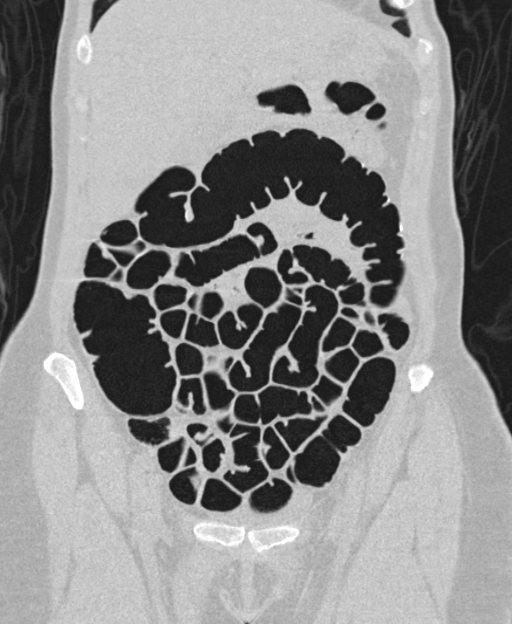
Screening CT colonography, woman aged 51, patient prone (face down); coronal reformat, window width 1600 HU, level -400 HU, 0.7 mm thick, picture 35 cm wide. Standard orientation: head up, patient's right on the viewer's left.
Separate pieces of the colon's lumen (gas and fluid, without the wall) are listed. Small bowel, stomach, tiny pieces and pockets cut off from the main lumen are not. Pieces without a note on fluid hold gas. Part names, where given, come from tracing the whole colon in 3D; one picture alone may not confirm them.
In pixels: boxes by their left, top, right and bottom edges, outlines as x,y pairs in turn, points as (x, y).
Colon lumen: 6 pieces.
1. Cecum, on the patient's right: (l=74, t=281, r=175, b=415); 4.5 cm wide.
2. Transverse colon, across the midline: outline (301,129,333,140,343,151,341,163,351,157,366,176,374,172,382,180,381,206,395,207,395,234,402,242,395,251,402,273,387,305,373,302,371,292,393,281,368,279,370,265,381,260,363,258,376,242,351,240,363,222,348,226,345,212,340,219,326,216,320,207,326,191,314,204,302,202,296,195,301,179,293,187,285,175,288,192,281,198,265,185,265,206,250,200,253,212,242,218,236,213,230,230,206,243,154,244,140,232,148,212,137,211,136,204,163,172,181,167,192,174,190,189,167,194,185,196,183,217,190,222,195,218,191,194,199,186,210,191,202,172,217,153,241,139,253,146,258,133,274,131,283,138); 3.8 cm wide; gas, with bright residue at its wall.
3. Sigmoid colon, on the patient's left: outline (337,416,343,417,357,427,359,438,354,444,346,444,344,451,336,446,333,447,339,459,329,480,319,486,302,483,295,472,296,455,302,453,315,438,324,439,323,431,328,429,330,421); 2.5 cm wide.
4. Splenic flexure, on the patient's left: outline (332,82,337,83,339,87,348,82,358,83,368,89,374,97,369,102,362,104,358,109,353,110,350,113,344,113,339,108,339,105,326,93,328,85); 1.9 cm wide.
5. Sigmoid colon, on the patient's left: outline (374,358,389,359,394,366,394,376,382,409,373,414,371,423,363,425,349,415,343,409,343,405,350,399,348,391,358,372,365,363); 2.6 cm wide.
6. Splenic flexure, on the patient's left: (l=366, t=104, r=384, b=118); 0.9 cm wide.